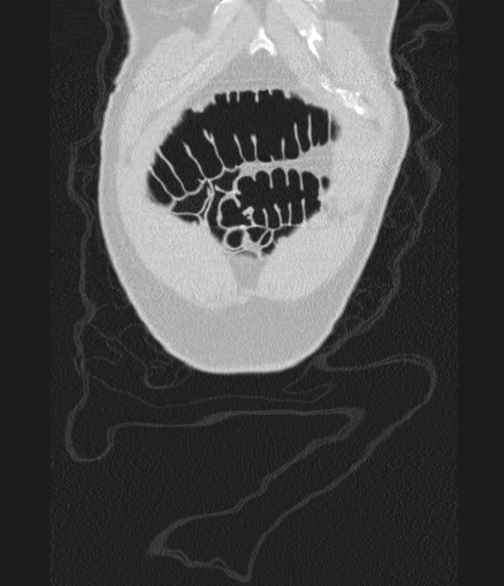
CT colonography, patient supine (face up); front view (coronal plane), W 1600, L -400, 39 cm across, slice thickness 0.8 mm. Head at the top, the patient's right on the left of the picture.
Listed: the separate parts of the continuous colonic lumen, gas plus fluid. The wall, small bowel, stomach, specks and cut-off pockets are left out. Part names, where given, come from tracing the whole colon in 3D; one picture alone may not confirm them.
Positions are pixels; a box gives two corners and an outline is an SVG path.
The open lumen of the colon shows in 6 places.
Colon, on the patient's right, at outline M150 175L160 183L163 190L170 197L169 202L163 203L157 200V198L155 197L150 188Z: 0.9 cm wide, no fluid. Colon, on the patient's right, at outline M158 156L167 165L173 176L179 182L181 189L183 191L182 195L175 196L172 194L167 189L165 183L155 173L154 166L156 164Z: 1.1 cm wide, gas only. Colon, across the midline, at outline M266 90L325 112L326 140L313 143L308 113L307 150L294 121L296 157L285 156L282 136L281 158L270 154L269 161L260 160L251 133L254 159L247 160L234 132L242 161L228 167L204 127L221 168L206 176L183 140L203 177L194 190H186L161 150L186 112H204L217 103L216 95L224 94L228 103L232 92L237 102L247 91L258 102L259 91Z: 3.3 cm wide, gas-filled, no fluid. Colon, on the patient's left, at outline M278 168L287 186L289 171H295L302 192V174H312L318 183V208L307 216L303 197L301 220L292 223L289 201L283 222L274 202L278 226L271 227L265 207L261 224L248 205L241 214L247 215L249 224L224 225L222 204L232 200L241 207L238 181L245 176L255 181L262 171L271 190L272 173Z: 2.1 cm wide, filled with gas. Colon, near the midline, at x1=228 y1=231 x2=241 y2=246: 0.9 cm wide, no fluid. Colon, near the midline, at x1=248 y1=227 x2=264 y2=241: 0.8 cm wide, no fluid.